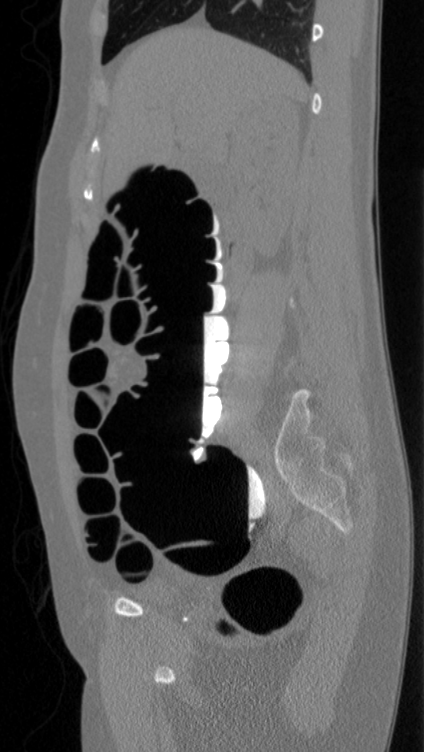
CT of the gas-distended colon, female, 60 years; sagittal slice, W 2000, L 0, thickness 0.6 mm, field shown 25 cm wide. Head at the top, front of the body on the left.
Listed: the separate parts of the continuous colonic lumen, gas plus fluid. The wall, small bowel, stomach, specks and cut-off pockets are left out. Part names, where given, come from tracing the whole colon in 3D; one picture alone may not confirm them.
Boxes give (left top right bottom), outlines (x y x y ...) and points (x y), in pixels.
Position: supine, as the fluid layers on the posterior side.
The plane lies 4 cm right of the midline. Colon lumen: 2 pieces.
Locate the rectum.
(223 567 301 633), 3.5 cm wide, gas only.
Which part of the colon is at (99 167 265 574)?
Right colic (hepatic) flexure running into the ascending colon, 5.0 cm wide, 15% of it is fluid, tagged bright, near 1380 HU, fluid at (191 214 229 441), (188 448 204 461) and (244 466 265 530).